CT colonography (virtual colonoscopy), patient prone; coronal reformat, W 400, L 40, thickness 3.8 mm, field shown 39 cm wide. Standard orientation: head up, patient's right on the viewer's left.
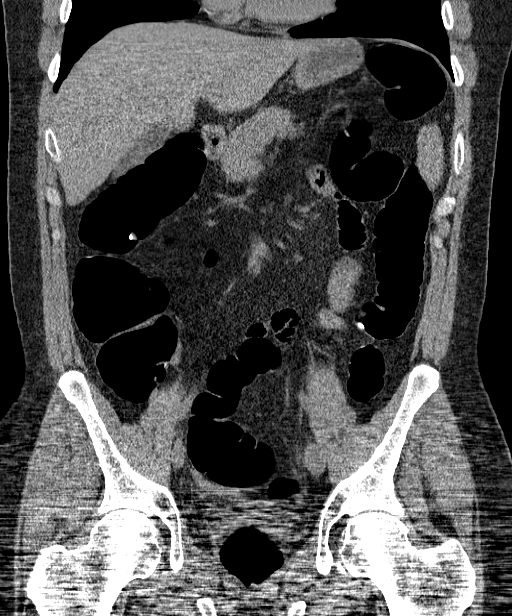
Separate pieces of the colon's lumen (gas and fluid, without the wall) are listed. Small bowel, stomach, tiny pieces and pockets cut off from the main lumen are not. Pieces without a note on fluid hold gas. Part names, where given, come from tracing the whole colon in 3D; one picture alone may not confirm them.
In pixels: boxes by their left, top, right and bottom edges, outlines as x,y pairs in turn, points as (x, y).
10 separate pieces of colon lumen.
1. Loop of colon, on the patient's right: outline (101,257,120,261,133,275,142,275,144,289,151,295,152,282,158,280,168,298,162,310,121,329,107,328,105,338,93,341,77,322,73,288,76,277,90,279,101,275,101,272,79,269,82,262); 4.5 cm wide.
2. Loop of colon, on the patient's right: outline (170,141,203,154,203,168,191,194,170,211,154,214,157,220,144,236,140,237,135,227,130,229,120,244,122,248,129,247,125,251,83,241,80,225,87,207,130,171,145,167,147,159); 4.1 cm wide.
3. Loop of colon, on the patient's right: outline (159,319,170,324,175,334,168,359,153,363,157,368,162,367,163,377,159,379,156,373,150,377,152,385,145,398,134,400,120,395,104,379,97,363,99,354,113,339,150,328); 4.1 cm wide.
4. Loop of colon, near the midline: outline (254,340,270,345,271,365,256,371,239,388,226,414,209,418,238,426,242,433,236,442,241,444,246,436,250,437,254,441,252,451,256,453,261,444,268,449,270,460,257,480,225,484,210,476,207,469,198,469,189,456,190,420,201,416,193,411,202,394,227,399,209,388,209,378,220,363,234,359,241,365,238,352); 3.7 cm wide.
5. Rectum, near the midline: outline (247,532,252,535,253,532,257,533,255,534,258,538,266,542,263,545,273,550,274,555,281,559,274,559,270,562,281,562,281,565,265,575,262,580,256,579,252,574,247,580,248,584,241,580,241,577,243,578,248,574,237,575,233,570,229,570,233,569,225,566,228,563,222,561,225,560,221,554,224,551,233,554,231,551,226,551,227,544,231,543,233,538,246,540,248,538,251,541,252,536,243,536,247,535); 2.6 cm wide; gas-filled; some tagged residue lies along the wall.
6. Loop of colon, near the midline: (l=270, t=482, r=293, b=493); 0.6 cm wide.
7. Loop of colon, on the patient's left: outline (357,133,365,141,366,148,357,160,347,166,348,172,355,171,368,157,377,153,397,158,402,168,392,190,378,199,351,197,343,191,334,177,332,162,336,144); 3.1 cm wide.
8. Loop of colon, on the patient's left: (l=348, t=347, r=382, b=399); 2.2 cm wide.
9. Loop of colon, on the patient's left: outline (410,171,431,200,422,241,417,300,399,334,378,338,366,329,363,321,371,313,365,308,368,303,380,313,387,311,376,300,381,296,379,286,388,282,377,275,376,255,383,251,374,246,378,238,374,234,375,221); 3.7 cm wide.
10. Loop of colon, on the patient's left: outline (387,46,424,54,442,73,445,87,441,98,414,117,398,116,387,102,389,94,402,91,404,85,397,81,389,84,383,82,369,65,369,53); 3.1 cm wide.